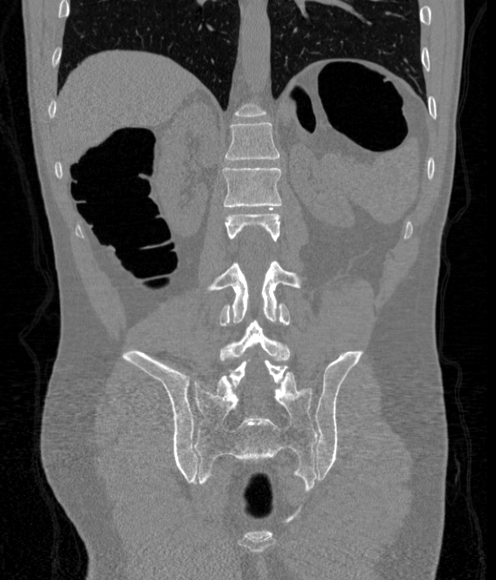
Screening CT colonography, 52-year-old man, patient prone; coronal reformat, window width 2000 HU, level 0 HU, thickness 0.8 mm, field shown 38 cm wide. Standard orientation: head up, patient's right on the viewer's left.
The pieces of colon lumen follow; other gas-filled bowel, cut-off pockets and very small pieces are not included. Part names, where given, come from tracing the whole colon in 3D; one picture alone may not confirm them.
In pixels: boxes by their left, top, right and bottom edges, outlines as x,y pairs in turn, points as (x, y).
Colon lumen: 4 pieces.
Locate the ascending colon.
Right colic (hepatic) flexure running into the ascending colon, on the patient's right, outline (125,128,147,129,154,138,151,172,139,172,137,177,148,182,147,197,158,211,154,218,165,222,169,238,138,248,152,249,172,243,169,251,175,253,176,265,170,272,139,277,127,269,116,248,101,243,93,224,78,210,77,204,87,202,76,200,71,191,72,182,78,182,72,177,71,166,90,148), 4.7 cm wide, filled with gas; on the patient's right, (l=147, t=278, r=167, b=286), 0.6 cm wide, no fluid.
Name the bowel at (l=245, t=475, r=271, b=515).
Rectum, 1.8 cm wide, gas-filled, no fluid.
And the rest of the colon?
Descending colon near the left colic (splenic) flexure, on the patient's left, (l=318, t=62, r=406, b=150), 5.0 cm wide, filled with gas.